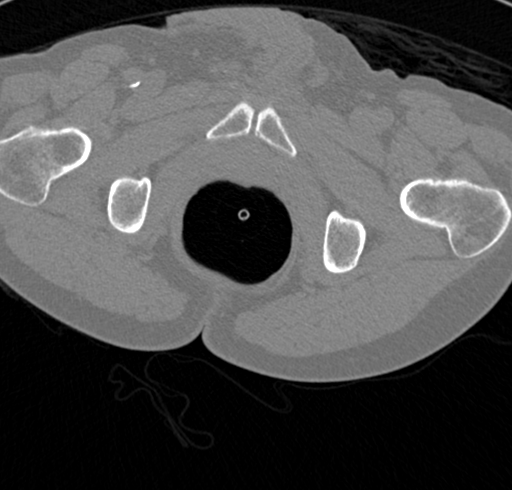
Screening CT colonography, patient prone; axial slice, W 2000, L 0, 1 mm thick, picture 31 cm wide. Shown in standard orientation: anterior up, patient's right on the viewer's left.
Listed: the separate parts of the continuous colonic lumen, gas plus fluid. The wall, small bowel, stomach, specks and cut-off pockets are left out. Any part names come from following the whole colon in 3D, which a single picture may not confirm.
Boxes give (left top right bottom), outlines (x y x y ...) and points (x y), in pixels.
Level: about 18 cm below the iliac crests. One piece of colon lumen.
1. Rectum, near the midline: (183 182 291 283); 5.4 cm wide; no fluid.